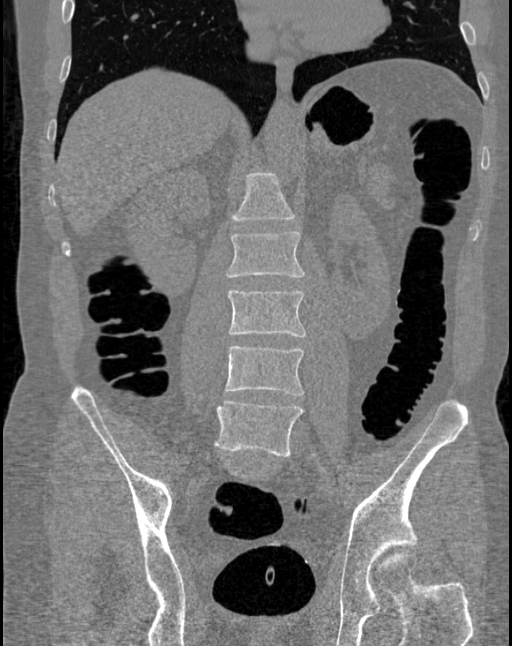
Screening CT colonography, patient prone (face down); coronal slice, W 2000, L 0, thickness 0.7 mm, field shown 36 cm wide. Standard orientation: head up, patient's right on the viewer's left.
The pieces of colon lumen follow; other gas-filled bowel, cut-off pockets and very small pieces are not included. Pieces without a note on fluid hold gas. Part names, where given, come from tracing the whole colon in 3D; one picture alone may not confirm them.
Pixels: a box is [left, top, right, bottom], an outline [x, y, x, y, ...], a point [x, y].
Colon lumen: 6 pieces.
Colon, on the patient's right, at outline [117, 258, 122, 258, 119, 262, 124, 266, 135, 265, 150, 285, 149, 289, 140, 289, 140, 295, 156, 293, 165, 296, 169, 313, 160, 328, 146, 330, 140, 327, 113, 334, 102, 330, 107, 325, 120, 324, 121, 317, 95, 321, 90, 315, 91, 300, 109, 295, 111, 291, 107, 287, 91, 292, 89, 279]: 2.4 cm wide. Colon, on the patient's right, at [97, 335, 167, 396]: 1.8 cm wide. Colon, near the midline, at [209, 482, 282, 539]: 3.1 cm wide. Rectum, across the midline, at [213, 546, 314, 615]: 4.7 cm wide, gas, with bright residue at its wall. Colon, on the patient's left, at outline [420, 227, 436, 230, 442, 236, 439, 283, 445, 319, 441, 322, 444, 335, 437, 338, 442, 344, 441, 354, 439, 360, 431, 362, 435, 367, 427, 369, 431, 381, 424, 384, 426, 387, 414, 400, 412, 409, 406, 410, 408, 420, 397, 417, 397, 432, 378, 439, 363, 426, 366, 416, 362, 405, 383, 368, 396, 373, 399, 370, 388, 358, 394, 345, 401, 342, 395, 337, 404, 310, 398, 306, 398, 295, 407, 250]: 3.0 cm wide. Colon, on the patient's left, at [411, 120, 470, 224]: 3.4 cm wide.